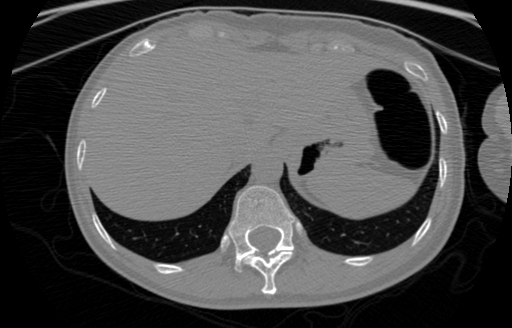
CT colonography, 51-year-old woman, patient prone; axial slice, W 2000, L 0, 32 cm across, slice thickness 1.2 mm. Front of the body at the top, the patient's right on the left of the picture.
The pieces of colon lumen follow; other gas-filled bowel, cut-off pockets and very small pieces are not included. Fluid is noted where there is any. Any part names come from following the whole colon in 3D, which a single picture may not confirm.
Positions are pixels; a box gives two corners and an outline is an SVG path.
Height: about 16 cm above the top of the iliac crests. Colon lumen: one piece.
| Part | Side | Place | Width |
| --- | --- | --- | --- |
| left colic (splenic) flexure | on the patient's left | x1=367 y1=70 x2=430 y2=167 | 3.1 cm |